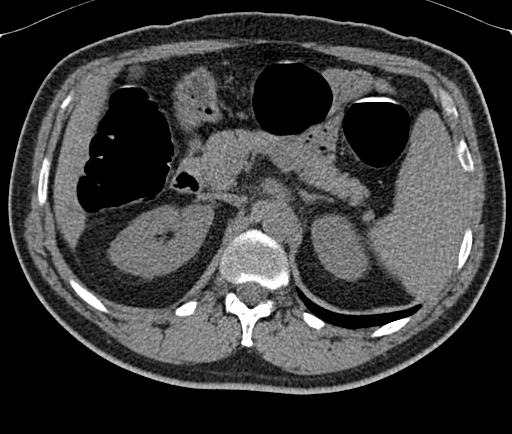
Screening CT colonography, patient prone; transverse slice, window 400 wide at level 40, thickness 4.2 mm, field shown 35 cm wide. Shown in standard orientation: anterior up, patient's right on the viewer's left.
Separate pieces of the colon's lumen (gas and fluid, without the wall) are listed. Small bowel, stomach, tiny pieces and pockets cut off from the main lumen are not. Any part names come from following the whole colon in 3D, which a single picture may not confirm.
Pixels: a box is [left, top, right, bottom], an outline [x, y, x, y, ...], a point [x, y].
Level: about 14 cm above the top of the iliac crests. The open lumen of the colon shows in 3 places.
1. Right colic (hepatic) flexure, on the patient's right: outline [124, 89, 141, 93, 143, 97, 133, 100, 153, 103, 155, 106, 150, 110, 163, 117, 171, 145, 166, 156, 169, 159, 163, 162, 167, 169, 157, 190, 89, 209, 81, 201, 79, 186, 85, 179, 102, 188, 102, 182, 91, 176, 86, 166, 92, 159, 105, 158, 102, 153, 91, 154, 91, 144, 97, 135, 112, 142, 116, 139, 113, 132, 105, 132, 109, 124, 106, 119, 115, 105, 116, 94]; 4.1 cm wide; gas-filled, no fluid.
2. Transverse colon, on the patient's left: [254, 65, 330, 133]; 3.9 cm wide; gas-filled, no fluid.
3. Descending colon, on the patient's left: [345, 98, 408, 164]; 4.0 cm wide; fluid fills about 5%, contrast-tagged, about 560 HU, up to 4 mm deep, fluid at [358, 98, 390, 103].